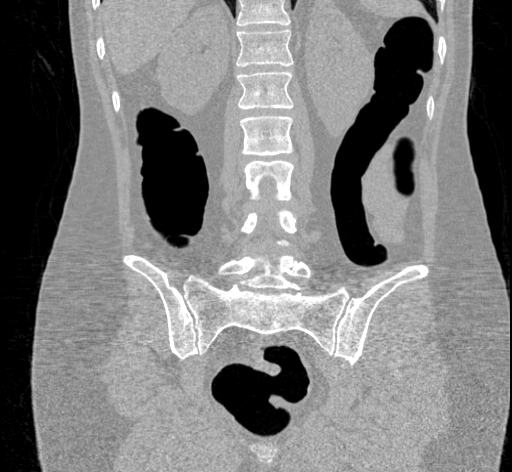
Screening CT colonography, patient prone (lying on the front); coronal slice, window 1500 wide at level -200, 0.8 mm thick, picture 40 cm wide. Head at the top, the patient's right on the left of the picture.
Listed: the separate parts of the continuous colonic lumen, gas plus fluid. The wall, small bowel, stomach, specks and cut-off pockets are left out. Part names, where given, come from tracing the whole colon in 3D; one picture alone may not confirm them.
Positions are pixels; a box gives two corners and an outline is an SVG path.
4 separate pieces of colon lumen.
Ascending colon near the hepatic flexure, on the patient's right, at x1=137 y1=109 x2=208 y2=246: 5.1 cm wide, gas-filled, no fluid. Upper rectum or lowest sigmoid colon, near the midline, at outline M281 346L297 354L308 379L306 392L296 401L271 393L267 401L289 417L279 431L259 434L245 427L215 398L212 383L231 364L277 376L282 368L264 358V354L269 347Z: 3.7 cm wide, gas-filled, no fluid. Descending colon running into the left colic (splenic) flexure, on the patient's left, at outline M405 17L422 18L429 27L431 67L415 71L422 79L420 91L360 176V201L367 230L372 245L384 248L385 258L375 264H359L349 258L340 240L331 197L332 173L346 133L376 92V53L386 47L384 38L389 30Z: 3.6 cm wide, gas-filled, no fluid. Transverse colon, on the patient's left, at x1=394 y1=139 x2=413 y2=194: 1.4 cm wide, gas-filled, no fluid.